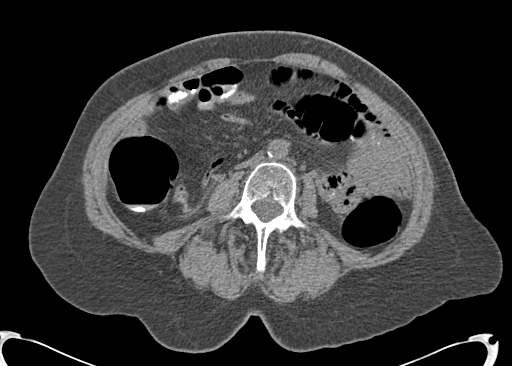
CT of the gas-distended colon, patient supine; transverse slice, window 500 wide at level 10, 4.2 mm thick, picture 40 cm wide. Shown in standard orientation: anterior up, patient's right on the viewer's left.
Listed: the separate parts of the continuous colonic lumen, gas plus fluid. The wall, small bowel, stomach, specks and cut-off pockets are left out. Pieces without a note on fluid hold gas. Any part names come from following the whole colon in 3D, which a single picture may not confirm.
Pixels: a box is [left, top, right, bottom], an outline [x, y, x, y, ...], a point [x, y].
Level: about 2 cm above the top of the iliac crests. 3 separate pieces of colon lumen.
1. Loop of colon, on the patient's right: [110, 137, 177, 202]; 4.0 cm wide.
2. Loop of colon, on the patient's left: [304, 97, 352, 139]; 2.1 cm wide.
3. Loop of colon, on the patient's left: [344, 198, 399, 245]; 3.0 cm wide.